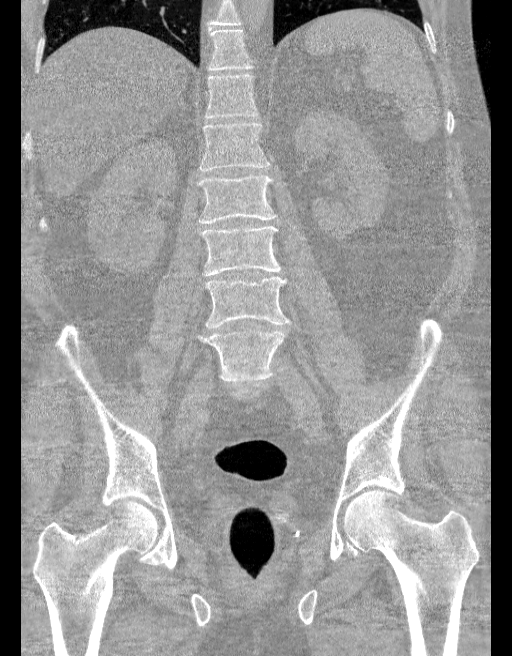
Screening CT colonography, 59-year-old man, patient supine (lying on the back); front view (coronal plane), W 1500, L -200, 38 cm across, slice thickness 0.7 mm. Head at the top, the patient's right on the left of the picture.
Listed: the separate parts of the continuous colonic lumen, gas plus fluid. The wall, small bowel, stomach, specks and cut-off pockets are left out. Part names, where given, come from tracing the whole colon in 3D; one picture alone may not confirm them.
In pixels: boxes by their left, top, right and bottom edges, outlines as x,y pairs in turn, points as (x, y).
The open lumen of the colon shows in 2 places.
1. Colon, near the midline: (l=216, t=441, r=285, b=479); 2.9 cm wide; gas only.
2. Colon, near the midline: (l=230, t=509, r=273, b=577); 3.2 cm wide; gas-filled, no fluid.